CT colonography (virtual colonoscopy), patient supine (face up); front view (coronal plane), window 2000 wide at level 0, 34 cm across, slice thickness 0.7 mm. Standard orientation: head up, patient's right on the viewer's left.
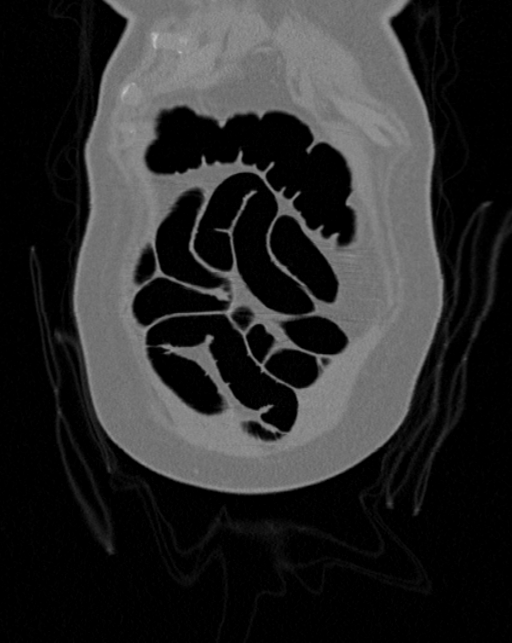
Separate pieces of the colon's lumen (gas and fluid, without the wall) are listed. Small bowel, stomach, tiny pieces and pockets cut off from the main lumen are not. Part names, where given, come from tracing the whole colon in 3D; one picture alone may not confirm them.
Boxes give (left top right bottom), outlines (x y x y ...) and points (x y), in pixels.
Colon lumen: one piece.
1. Transverse colon running into the right colic (hepatic) flexure, across the midline: outline (177 108 215 121 219 128 238 115 255 115 261 120 271 112 293 116 304 124 312 138 305 149 308 155 314 146 326 144 345 162 350 190 344 204 353 215 350 240 340 243 338 231 324 236 323 224 312 229 294 206 301 191 286 197 285 185 274 189 266 175 275 162 270 161 260 169 255 162 242 160 240 148 233 161 209 163 202 154 196 167 183 172 153 171 146 156 159 137 159 118 163 112); 3.4 cm wide; gas-filled, no fluid.